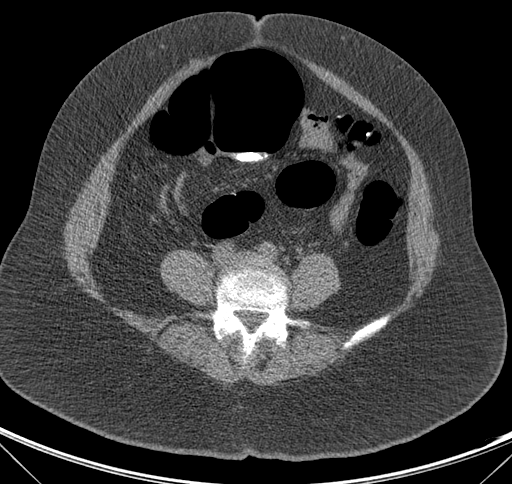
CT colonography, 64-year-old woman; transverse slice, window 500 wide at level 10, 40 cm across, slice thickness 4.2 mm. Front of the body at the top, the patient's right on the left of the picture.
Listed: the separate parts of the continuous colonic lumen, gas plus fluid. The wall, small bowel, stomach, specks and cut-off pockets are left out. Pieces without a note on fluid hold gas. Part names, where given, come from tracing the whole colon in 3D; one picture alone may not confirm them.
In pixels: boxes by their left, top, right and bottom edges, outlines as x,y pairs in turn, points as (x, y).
Position: supine (lying on the back), as the fluid layers on the posterior side.
Height: at the iliac crests. Colon lumen: 6 pieces.
1. Colonic loop, on the patient's right: (l=154, t=73, r=208, b=151); 2.8 cm wide.
2. Colonic loop, near the midline: (l=204, t=193, r=261, b=236); 2.8 cm wide.
3. Colonic loop, near the midline: (l=211, t=50, r=301, b=160); 6.5 cm wide; fluid fills about 5%, tagged bright, near 480 HU, up to 9 mm deep, fluid at (l=227, t=149, r=275, b=160).
4. Colonic loop, on the patient's left: (l=278, t=162, r=334, b=206); 3.3 cm wide.
5. Colonic loop, on the patient's left: (l=352, t=123, r=368, b=137); 0.9 cm wide.
6. Colonic loop, on the patient's left: (l=358, t=182, r=395, b=243); 2.3 cm wide.
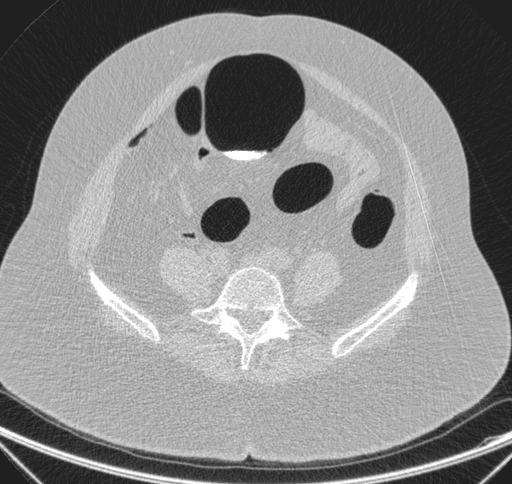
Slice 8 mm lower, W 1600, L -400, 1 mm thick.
The open lumen of the colon shows in 5 places.
1. Colonic loop, on the patient's right: (l=176, t=87, r=200, b=133); 1.9 cm wide.
2. Colonic loop, near the midline: (l=201, t=198, r=248, b=241); 2.9 cm wide.
3. Colonic loop, across the midline: (l=205, t=54, r=303, b=158); 7.1 cm wide; about 5% fluid, tagged (1170 HU), up to 8 mm deep, fluid at (l=225, t=148, r=268, b=158).
4. Colonic loop, on the patient's left: (l=273, t=163, r=332, b=212); 3.2 cm wide.
5. Colonic loop, on the patient's left: (l=353, t=194, r=393, b=247); 2.5 cm wide.
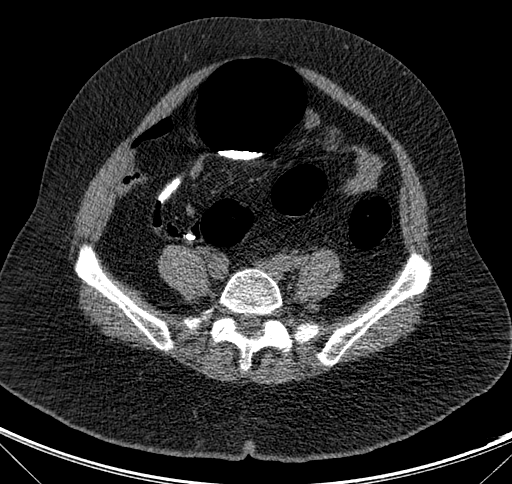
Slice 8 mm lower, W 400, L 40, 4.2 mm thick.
Colon lumen: 4 pieces.
1. Colonic loop, across the midline: (l=198, t=60, r=304, b=158); 7.1 cm wide; 5% of it is fluid, contrast-tagged, about 1130 HU, up to 8 mm deep, fluid at (l=219, t=148, r=263, b=158).
2. Colonic loop, on the patient's right: outline (221,201,232,201,235,203,232,209,225,212,227,213,229,221,236,229,240,227,242,221,245,223,243,226,244,229,241,231,243,232,242,235,239,235,239,239,236,238,234,242,226,245,210,241,202,230,203,218); 2.2 cm wide.
3. Colonic loop, on the patient's left: outline (303,165,313,167,322,176,323,187,317,195,309,192,306,195,306,209,303,212,296,214,283,212,273,202,273,189,284,175); 2.6 cm wide.
4. Colonic loop, on the patient's left: (l=350, t=202, r=389, b=248); 2.1 cm wide.